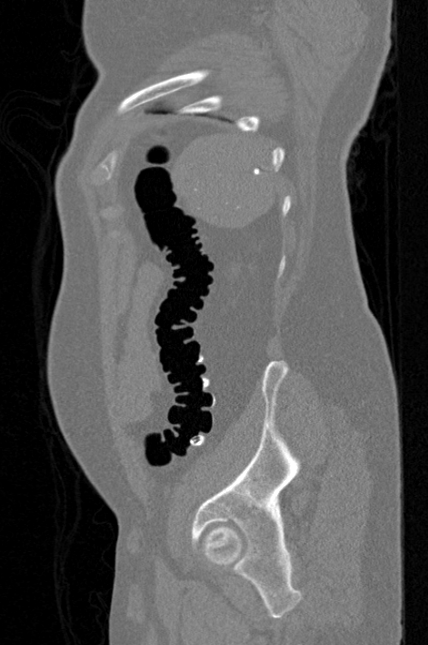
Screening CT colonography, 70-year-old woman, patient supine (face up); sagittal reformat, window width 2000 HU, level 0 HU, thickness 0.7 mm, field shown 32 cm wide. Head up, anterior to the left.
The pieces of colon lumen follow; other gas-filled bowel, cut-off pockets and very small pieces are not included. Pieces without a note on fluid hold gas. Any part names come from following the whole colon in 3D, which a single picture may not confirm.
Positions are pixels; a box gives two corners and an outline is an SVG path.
The plane lies 11 cm left of the midline. Colon lumen: 2 pieces.
1. Descending colon near the sigmoid colon: outline M152 167L168 174L172 206L193 219L196 231L190 237L198 238V251L212 264L207 294L198 297L201 308L188 307L195 318L170 326L191 328L182 343L199 345L194 363L204 366L201 391L211 396L210 405L199 409L208 411L211 425L188 439L184 454L170 451L168 462L155 465L147 458L146 438L159 434L164 443L165 430L179 436L174 428L181 424L169 420V411L185 407L176 398L190 392L175 391L182 382L171 383L172 372L160 360L155 319L169 290L178 287L174 282L186 276L173 275L181 267L167 259L172 250L166 244L161 249L151 238L136 197L138 176Z; 2.8 cm wide; gas, with bright residue at its wall.
2. Descending colon near the splenic flexure: x1=148 y1=147 x2=167 y2=163; 1.2 cm wide.